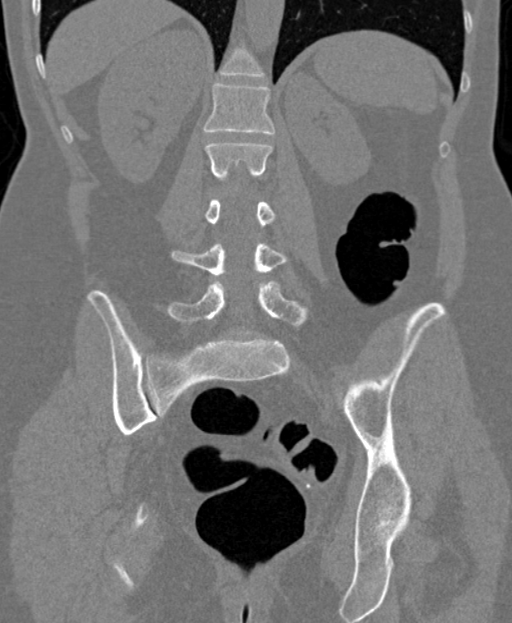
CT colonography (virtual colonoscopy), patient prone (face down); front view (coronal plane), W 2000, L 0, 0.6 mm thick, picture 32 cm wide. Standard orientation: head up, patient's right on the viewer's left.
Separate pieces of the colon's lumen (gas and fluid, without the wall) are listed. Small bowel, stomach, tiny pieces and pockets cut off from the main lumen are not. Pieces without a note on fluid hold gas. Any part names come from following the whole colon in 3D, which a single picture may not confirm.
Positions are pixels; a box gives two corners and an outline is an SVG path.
The open lumen of the colon shows in 5 places.
Rectum near the sigmoid colon, across the midline, at outline M207 446L217 450L221 462H245L258 469L268 468L289 481L304 505L299 538L250 567L227 558L201 538L196 518L204 501L236 489L249 477L216 489H197L184 462L193 450Z: 4.8 cm wide. Sigmoid colon, near the midline, at x1=191 y1=388 x2=258 y2=434: 2.7 cm wide. Sigmoid colon, on the patient's left, at outline M290 422H293L295 425H305L307 434L304 437L297 440L288 451L284 444L281 442L280 435L287 423Z: 1.1 cm wide. Sigmoid colon, on the patient's left, at outline M314 439L330 446L335 455L332 470L326 479L323 480L318 479L316 475V467L312 463H309L306 467L299 470V468L292 462L293 458L306 449Z: 1.5 cm wide. Descending colon, on the patient's left, at x1=336 y1=193 x2=414 y2=303: 3.2 cm wide.